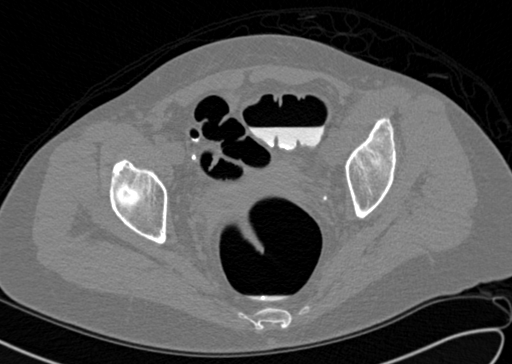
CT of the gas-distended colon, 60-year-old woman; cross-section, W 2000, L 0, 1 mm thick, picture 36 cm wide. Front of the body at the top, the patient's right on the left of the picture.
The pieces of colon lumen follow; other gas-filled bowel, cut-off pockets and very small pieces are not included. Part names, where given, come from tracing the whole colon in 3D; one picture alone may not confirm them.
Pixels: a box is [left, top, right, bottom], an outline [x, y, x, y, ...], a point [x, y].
Position: supine, as the fluid layers on the posterior side.
Level: about 11 cm below the top of the iliac crests. 2 separate pieces of colon lumen.
Rectum near the sigmoid colon, across the midline, at [220, 199, 321, 300]: 4.0 cm wide, a little fluid, tagged (560 HU), up to 5 mm deep, fluid at [245, 294, 289, 300]. Sigmoid colon, near the midline, at [243, 95, 326, 149]: 3.1 cm wide, about 40% fluid, tagged bright, near 760 HU, up to 18 mm deep, fluid at [249, 124, 323, 149].
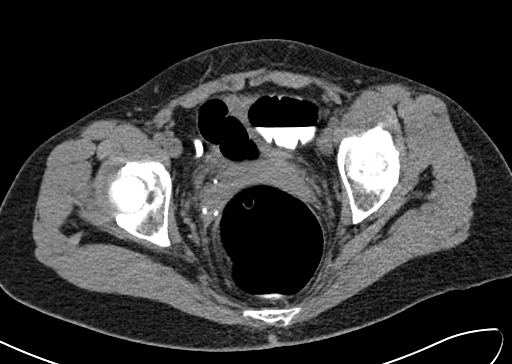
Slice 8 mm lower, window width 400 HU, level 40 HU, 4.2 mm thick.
The open lumen of the colon shows in 3 places.
Rectum, across the midline, at [224, 190, 321, 292]: 5.4 cm wide, gas-filled; some tagged residue lies along the wall. Rectosigmoid region, near the midline, at [244, 282, 264, 291]: 0.5 cm wide, filled with gas. Sigmoid colon, near the midline, at [251, 98, 314, 147]: 3.1 cm wide, fluid fills about 35%, tagged (750 HU), up to 17 mm deep, fluid at [256, 124, 313, 147].
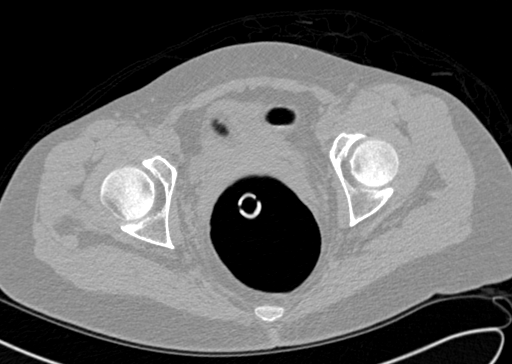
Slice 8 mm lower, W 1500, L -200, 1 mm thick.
The open lumen of the colon shows in 2 places.
Rectum near the sigmoid colon, across the midline, at [211, 177, 320, 291] (without the non-lumen island at outline [246, 191, 254, 193, 257, 196, 256, 198, 259, 199, 262, 203, 261, 212, 254, 219, 251, 220, 244, 218, 238, 212, 238, 207, 236, 204, 238, 198]): 5.6 cm wide, gas, with bright residue at its wall. Sigmoid colon, near the midline, at [267, 109, 293, 123]: 1.1 cm wide, gas-filled, no fluid.